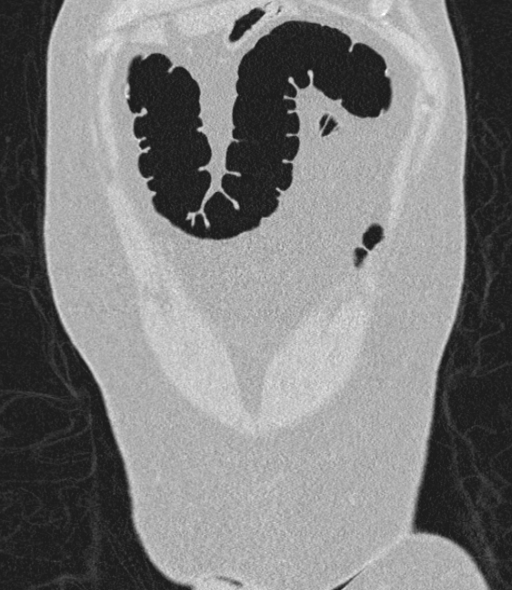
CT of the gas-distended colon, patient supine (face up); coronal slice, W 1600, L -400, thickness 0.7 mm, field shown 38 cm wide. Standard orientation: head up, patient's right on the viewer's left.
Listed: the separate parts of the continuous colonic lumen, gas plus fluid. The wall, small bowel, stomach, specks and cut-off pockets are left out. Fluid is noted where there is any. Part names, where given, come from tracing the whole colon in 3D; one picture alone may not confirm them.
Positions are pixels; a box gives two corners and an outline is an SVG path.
Colon lumen: one piece.
Transverse colon running into the right colic (hepatic) flexure, across the midline, at outline M287 22L337 29L348 37L349 53L358 43L379 55L389 82L388 105L362 117L345 108L341 97L318 89L312 69L304 87L289 76L295 95L282 98L294 101L286 113L296 114L298 130L284 135L297 137L298 146L292 159L281 160L291 164V179L287 188H274L276 206L257 226L232 236L187 232L157 210V192L148 186L154 176H143L139 167V157L151 147L142 148L147 138L134 131L136 118L147 109L133 112L128 103L133 59L163 55L168 73L181 67L198 87L201 125L195 130L206 137L210 156L196 169L207 171L210 180L199 208L188 210L184 219L192 228L200 215L208 229L204 208L216 192L240 208L222 187L226 174L242 175L226 167L228 147L240 141L233 137L239 66L261 38Z: 4.0 cm wide.